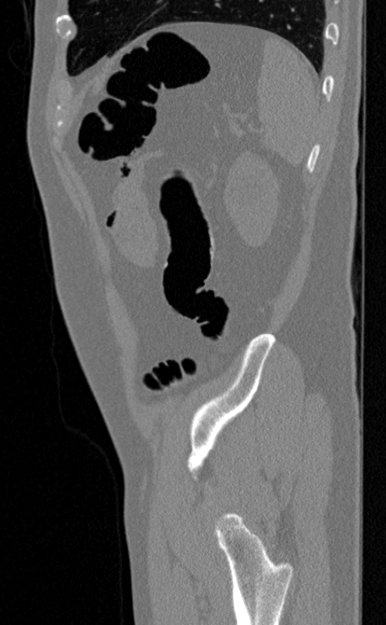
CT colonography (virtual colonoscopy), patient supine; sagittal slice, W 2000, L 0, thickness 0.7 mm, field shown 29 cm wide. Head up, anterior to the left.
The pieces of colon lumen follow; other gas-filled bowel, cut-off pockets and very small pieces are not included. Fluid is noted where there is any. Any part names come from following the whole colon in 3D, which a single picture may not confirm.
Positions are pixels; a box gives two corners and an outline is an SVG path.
The plane lies 10 cm left of the midline. 5 separate pieces of colon lumen.
1. Splenic flexure running into the transverse colon: outline M161 32L173 33L192 46L205 58L209 69L203 78L175 87H167L163 81L159 87L147 83L156 94L154 102L140 101L142 106L155 111L148 134H142V142L128 154L99 160L93 156L92 146L87 151L80 146L83 120L94 113L104 130L114 127L99 106L112 99L123 108L126 101L108 92V82L112 75L126 70L121 64L125 55L140 47L148 52V41Z; 3.4 cm wide.
2. Junction of the sigmoid and descending colon: x1=144 y1=374 x2=159 y2=388; 0.7 cm wide.
3. Junction of the sigmoid and descending colon: outline M169 360L177 363L180 372V377H176L174 375L168 381L167 384H163L153 371V369L154 367H157L158 369L160 363H163L164 365L168 366L169 364L167 361Z; 1.2 cm wide.
4. Descending colon: outline M176 177L189 184L207 232L213 238L212 264L203 285L194 292L212 291L227 307L222 328L215 337L202 331L208 320L197 321L198 315L191 318L180 313L169 303L164 289L172 238L160 206L161 190L166 181Z; 3.1 cm wide; under 5% fluid, about 190 HU, up to 4 mm deep, fluid at x1=208 y1=233 x2=213 y2=264.
5. Junction of the sigmoid and descending colon: x1=182 y1=359 x2=194 y2=372; 0.8 cm wide.